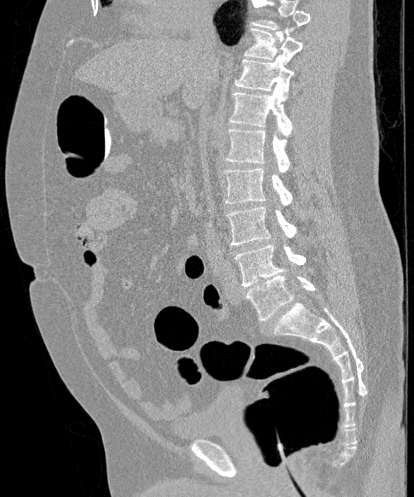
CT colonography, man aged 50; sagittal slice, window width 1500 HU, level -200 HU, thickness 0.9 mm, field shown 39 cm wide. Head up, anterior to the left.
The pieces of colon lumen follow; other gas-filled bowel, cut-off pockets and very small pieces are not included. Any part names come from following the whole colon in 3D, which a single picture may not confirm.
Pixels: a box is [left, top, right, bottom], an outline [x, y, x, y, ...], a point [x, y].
Patient supine (face up): fluid settles along the posterior wall.
The plane lies in the midline. 6 separate pieces of colon lumen.
1. Loop of colon: [57, 96, 110, 177]; 4.6 cm wide; 5% of it is fluid, contrast-tagged, about 780 HU, up to 7 mm deep, fluid at [104, 117, 110, 157].
2. Loop of colon: [154, 307, 197, 350]; 3.6 cm wide; filled with gas.
3. Loop of colon: [178, 358, 200, 383]; 1.6 cm wide; filled with gas.
4. Loop of colon: [200, 342, 249, 380]; 3.3 cm wide; no fluid.
5. Loop of colon: outline [310, 366, 323, 371, 333, 385, 338, 405, 335, 433, 331, 440, 302, 446, 286, 455, 286, 446, 276, 429, 275, 446, 280, 461, 268, 464, 246, 423, 247, 407, 270, 397, 269, 391, 264, 390, 269, 383]; 6.5 cm wide; gas-filled; some tagged residue lies along the wall.
6. Loop of colon: outline [263, 344, 291, 348, 306, 356, 307, 360, 302, 364, 286, 370, 277, 371, 263, 378, 247, 376, 256, 357, 256, 347]; 2.7 cm wide; gas only.